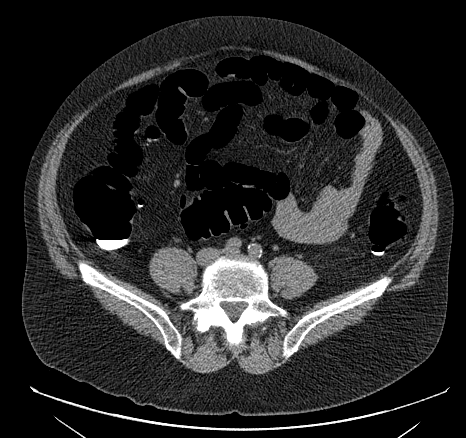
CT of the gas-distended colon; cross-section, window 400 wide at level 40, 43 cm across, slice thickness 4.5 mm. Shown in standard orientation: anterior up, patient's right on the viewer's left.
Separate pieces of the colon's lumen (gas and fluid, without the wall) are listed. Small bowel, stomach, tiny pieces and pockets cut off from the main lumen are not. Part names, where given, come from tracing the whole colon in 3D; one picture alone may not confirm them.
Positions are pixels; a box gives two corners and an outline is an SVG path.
The fluid lies against the back wall of the bowel, so the patient is supine (face up).
Level: about 2 cm below the top of the iliac crests. The open lumen of the colon shows in 7 places.
1. Ascending colon, on the patient's right: outline M87 177L98 180L112 193L126 194L129 197L125 201L128 207H133L127 220L129 232L126 240L116 248H102L92 228L76 210L81 207V201L74 199L75 191L80 181Z; 3.9 cm wide; fluid fills about 10%, tagged (1080 HU), up to 12 mm deep, fluid at x1=97 y1=237 x2=126 y2=249.
2. Ascending colon, on the patient's right: outline M103 168L111 169L122 176L127 182L125 183V185H116L105 177L98 174L97 172Z; 1.0 cm wide; no fluid.
3. Cecum near the ascending colon, on the patient's right: outline M115 156L127 161L132 165L133 171L130 173H126L113 165L111 159Z; 1.1 cm wide; filled with gas.
4. Transverse colon, on the patient's right: x1=116 y1=114 x2=133 y2=130; 1.1 cm wide; filled with gas.
5. Cecum, on the patient's right: x1=123 y1=148 x2=137 y2=160; 0.9 cm wide; gas only.
6. Sigmoid colon, near the midline: outline M231 184L247 192L256 191L263 194L268 199V207H262L260 215L253 218L242 201L240 206L246 218L242 222L245 225L243 227L241 222H233L228 209L224 207L222 215L228 224L225 231L215 234L208 225L207 236L200 233L198 236H190L182 214L195 203L201 202L205 192L226 190Z; 2.5 cm wide; gas only.
7. Junction of the sigmoid and descending colon, on the patient's left: x1=370 y1=209 x2=405 y2=243; 2.5 cm wide; gas-filled, no fluid.